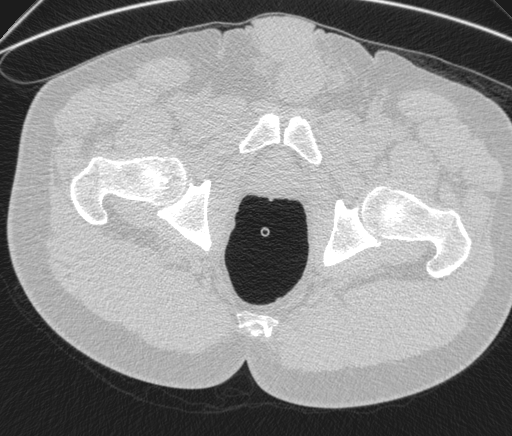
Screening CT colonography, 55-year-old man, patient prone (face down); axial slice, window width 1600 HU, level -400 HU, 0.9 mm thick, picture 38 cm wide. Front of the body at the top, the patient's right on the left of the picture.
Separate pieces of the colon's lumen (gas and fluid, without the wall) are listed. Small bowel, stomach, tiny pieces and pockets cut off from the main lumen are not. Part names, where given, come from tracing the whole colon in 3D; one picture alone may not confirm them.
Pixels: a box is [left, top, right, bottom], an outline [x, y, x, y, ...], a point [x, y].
Level: about 16 cm below the iliac crests. One piece of colon lumen.
1. Rectum, near the midline: [225, 196, 307, 303]; 5.8 cm wide; gas-filled, no fluid.